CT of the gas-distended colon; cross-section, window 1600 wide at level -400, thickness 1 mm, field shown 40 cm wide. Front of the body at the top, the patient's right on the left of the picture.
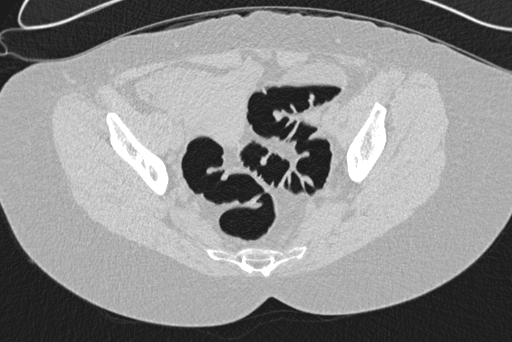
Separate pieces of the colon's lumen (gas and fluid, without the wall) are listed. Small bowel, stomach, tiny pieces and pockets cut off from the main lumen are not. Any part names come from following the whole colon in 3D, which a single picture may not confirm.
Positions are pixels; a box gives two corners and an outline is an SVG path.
Position: prone (lying on the front), as the fluid layers on the anterior side.
Level: about 10 cm below the iliac crests. Colon lumen: 6 pieces.
1. Sigmoid colon, on the patient's right: outline M199 138H208L222 149L221 164L208 166L205 170L207 175L223 171L219 177L221 181H225L230 175H248L263 191L242 202L234 198L220 203L208 199L202 191L195 192L184 177L182 161L188 145Z; 2.3 cm wide; gas-filled, no fluid.
2. Sigmoid colon near the rectum, near the midline: outline M263 194L270 196L274 215L265 232L254 239H246L227 233L222 229L220 218L225 212L239 208L255 210L262 206L263 202L257 201Z; 2.3 cm wide; gas only.
3. Sigmoid colon, near the midline: outline M253 142L267 150L264 155L260 156L259 164L261 166L266 165L267 160L272 154L277 155L282 161L285 160L288 162V167L276 186L274 185L273 180L269 184L264 180L261 173L258 175V171L255 168L251 170L249 165H244L241 152Z; 1.6 cm wide; filled with gas.
4. Sigmoid colon, on the patient's left: outline M306 65L325 68L329 72L334 68L341 77L339 91L315 105V95L310 92L308 106L301 111L291 102L289 107L292 112L274 108L271 114L275 122L286 117V128L295 121L285 137L257 133L247 117L251 96L254 93L266 95L269 81L280 79L292 67Z; 2.5 cm wide; fluid fills about 35%, not tagged, about 20 HU, up to 20 mm deep, fluid at x1=266 y1=65 x2=341 y2=89.
5. Sigmoid colon, on the patient's left: x1=290 y1=172 x2=302 y2=192; 0.7 cm wide; filled with gas.
6. Sigmoid colon, on the patient's left: outline M300 123L316 128L307 137L308 141L317 139L325 140L328 143V149L331 154L329 168L324 179L325 181L319 188L315 187L309 175L301 173L297 169L298 161L310 155L307 149L299 153L296 149L297 140L291 139Z; 1.9 cm wide; gas only.
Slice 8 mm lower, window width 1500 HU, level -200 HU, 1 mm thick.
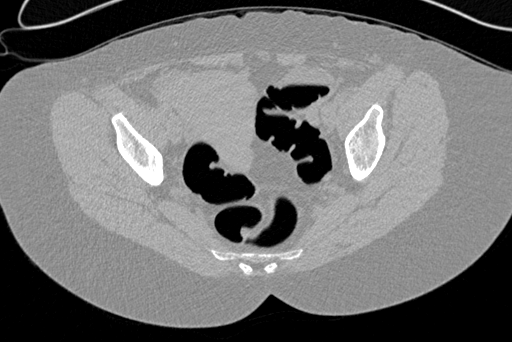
4 separate pieces of colon lumen.
1. Sigmoid colon, on the patient's right: outline M198 144L209 146L217 156L216 161L212 160L208 164L210 170L221 169L224 177L228 174L244 176L253 186V193L247 198L245 195L216 203L207 201L199 192L193 191L184 179L183 167L188 151Z; 2.3 cm wide; gas only.
2. Upper rectum or lowest sigmoid colon, near the midline: x1=215 y1=207 x2=260 y2=241; 2.0 cm wide; gas-filled, no fluid.
3. Rectum near the sigmoid colon, near the midline: outline M279 199L288 201L294 208L296 215L293 228L282 240L271 245H259L254 242L259 238L262 232L268 229L272 224Z; 1.7 cm wide; gas only.
4. Sigmoid colon, on the patient's left: outline M297 65L320 70L326 77L328 91L322 95L318 93L316 99L304 106L292 104L287 109L274 103L261 110L267 116L294 120L295 129L306 122L318 130L317 137L326 144L331 167L313 182L304 181L297 169L299 164L313 162L311 154L295 159L291 155L295 143L287 150H280L272 143L273 134L265 140L256 132L259 101L264 97L269 99L268 88L274 89L284 74Z; 3.0 cm wide; about 20% fluid, untagged (20 HU), up to 20 mm deep, fluid at x1=275 y1=65 x2=327 y2=90.
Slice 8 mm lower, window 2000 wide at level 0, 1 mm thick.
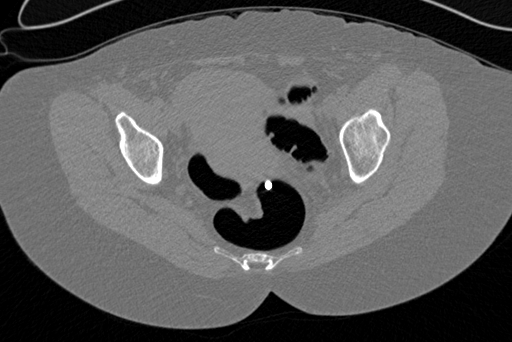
Colon lumen: 4 pieces.
1. Sigmoid colon, on the patient's right: outline M197 155L203 157L216 176L237 183L239 192L231 198L223 199H214L204 193L192 180L188 169L190 160Z; 1.8 cm wide; no fluid.
2. Rectum near the sigmoid colon, across the midline: outline M272 181H280L293 188L301 199L304 216L296 235L288 242L269 249L241 246L225 239L214 226L218 211L230 209L246 224L250 219L262 218L264 211L257 190L263 183L265 189L261 192H270Z; 3.2 cm wide; gas, with bright residue at its wall.
3. Sigmoid colon, on the patient's left: outline M270 117H283L285 120L296 121L299 125L313 131L319 138L327 156L324 159L311 158L302 161L301 158L297 159L292 155L298 148L295 143L288 151L279 148L271 140L275 136L274 132L269 131L267 133V120Z; 2.0 cm wide; no fluid.
4. Sigmoid colon, on the patient's left: x1=287 y1=78 x2=310 y2=101; 1.2 cm wide; about 30% fluid, not tagged, about 10 HU, up to 10 mm deep, fluid at x1=287 y1=78 x2=301 y2=90.